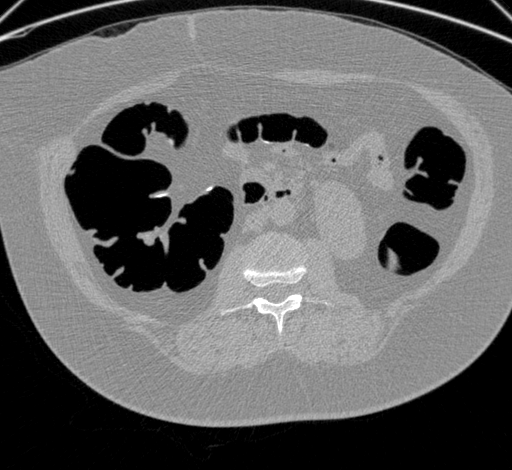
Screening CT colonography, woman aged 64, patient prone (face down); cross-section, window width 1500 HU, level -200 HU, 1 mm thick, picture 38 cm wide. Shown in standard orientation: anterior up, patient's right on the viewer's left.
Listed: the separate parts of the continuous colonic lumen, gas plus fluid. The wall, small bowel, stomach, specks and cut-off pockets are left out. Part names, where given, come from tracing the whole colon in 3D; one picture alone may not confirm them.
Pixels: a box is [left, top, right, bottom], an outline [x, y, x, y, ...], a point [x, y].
Height: about 8 cm above the iliac crests. 5 separate pieces of colon lumen.
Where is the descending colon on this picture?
On the patient's left, outline [397, 223, 411, 226, 432, 238, 438, 246, 436, 255, 429, 264, 408, 274, 399, 271, 402, 269, 400, 258, 391, 247, 385, 247, 384, 263, 379, 259, 381, 241, 387, 231], 2.7 cm wide, gas-filled, no fluid.
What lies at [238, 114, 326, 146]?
Transverse colon, 2.0 cm wide, gas-filled, no fluid.
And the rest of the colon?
Stretch from the transverse colon to the cecum-ascending junction, on the patient's right, outline [89, 146, 119, 159, 153, 161, 168, 171, 168, 185, 147, 196, 168, 198, 170, 212, 161, 225, 135, 234, 148, 247, 158, 238, 165, 255, 170, 229, 187, 222, 179, 216, 185, 205, 216, 187, 230, 193, 232, 219, 218, 235, 220, 255, 211, 268, 202, 257, 197, 260, 204, 276, 194, 286, 177, 291, 164, 280, 137, 291, 132, 283, 125, 287, 116, 281, 123, 264, 111, 274, 105, 270, 94, 248, 109, 248, 119, 236, 102, 239, 95, 227, 84, 228, 65, 187], 5.4 cm wide, gas, with bright residue at its wall.
Transverse colon, on the patient's right, outline [152, 103, 165, 107, 169, 115, 173, 111, 179, 114, 186, 133, 178, 145, 175, 145, 172, 134, 169, 136, 164, 131, 156, 129, 154, 120, 149, 123, 149, 131, 145, 126, 140, 130, 144, 138, 140, 152, 127, 154, 103, 141, 106, 128, 117, 115, 136, 105, 149, 106], 2.5 cm wide, no fluid.
Transverse colon, on the patient's left, [405, 128, 464, 208], 2.9 cm wide, filled with gas.